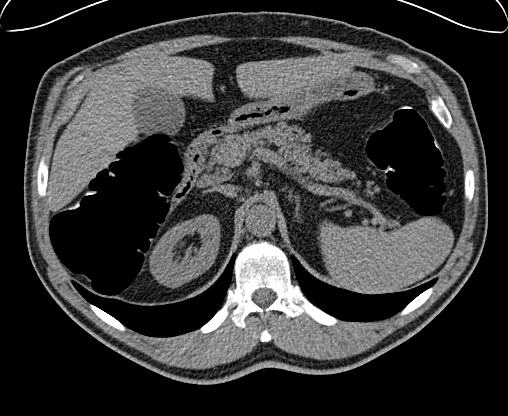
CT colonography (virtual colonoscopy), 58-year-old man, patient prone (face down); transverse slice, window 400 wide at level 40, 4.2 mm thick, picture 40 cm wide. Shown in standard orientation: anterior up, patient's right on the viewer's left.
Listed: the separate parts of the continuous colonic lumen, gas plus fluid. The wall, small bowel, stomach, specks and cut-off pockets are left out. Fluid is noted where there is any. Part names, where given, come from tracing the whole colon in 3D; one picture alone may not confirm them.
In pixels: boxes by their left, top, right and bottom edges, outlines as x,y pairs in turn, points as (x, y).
Height: about 14 cm above the top of the iliac crests. Colon lumen: 2 pieces.
Transverse colon running into the hepatic flexure, on the patient's right, at outline (166,144,175,148,181,170,174,172,180,178,170,193,154,190,167,205,163,218,154,223,155,232,147,237,145,249,134,248,142,259,133,278,117,292,97,290,92,285,96,277,72,270,56,251,50,234,52,220,78,210,86,197,96,195,98,190,90,184,100,172,106,170,109,179,115,178,117,174,110,168,124,159,119,154,141,145): 5.7 cm wide. Left colic (splenic) flexure, on the patient's left, at outline (403,110,414,111,423,121,442,161,438,169,444,174,437,182,425,186,427,189,443,186,437,196,442,201,432,212,421,210,396,192,388,182,393,178,387,175,395,173,396,168,391,163,379,167,367,152,371,137,394,123,395,114): 3.9 cm wide.
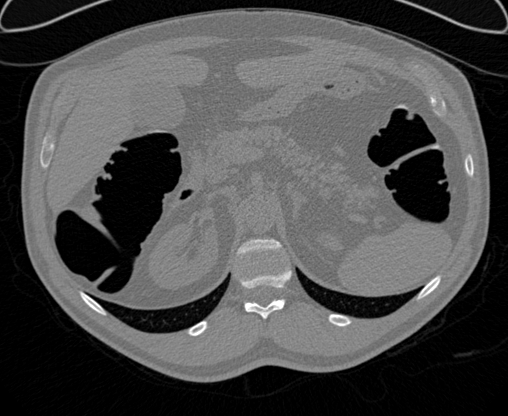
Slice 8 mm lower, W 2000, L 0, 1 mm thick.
Colon lumen: 3 pieces.
Stretch from the transverse colon to the ascending colon, on the patient's right, at outline (157,133,175,138,176,146,168,151,178,153,180,174,173,188,162,195,161,212,139,243,128,280,116,291,101,290,98,286,117,266,107,267,93,280,72,271,56,244,58,216,64,211,73,212,118,249,93,204,102,198,96,192,97,179,112,179,104,167,115,162,111,158,114,153,128,150,122,143): 4.7 cm wide. Left colic (splenic) flexure, on the patient's left, at outline (397,109,406,111,404,116,406,120,412,120,415,115,418,115,435,141,417,147,400,155,389,164,380,166,369,156,368,146,374,136,381,136,379,130,387,127,392,113): 2.7 cm wide, gas-filled; some tagged residue lies along the wall. Descending colon running into the left colic (splenic) flexure, on the patient's left, at (l=385, t=150, r=449, b=221): 3.3 cm wide.
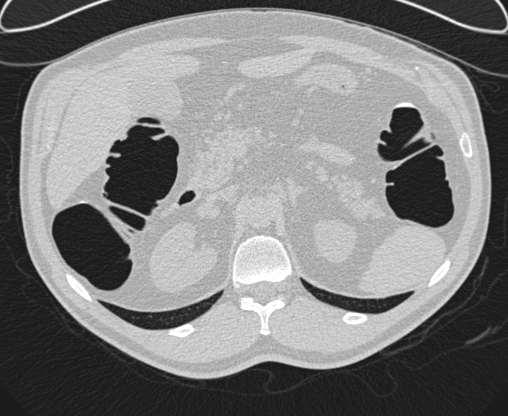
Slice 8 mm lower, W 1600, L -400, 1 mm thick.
5 separate pieces of colon lumen.
Ascending colon near the hepatic flexure, on the patient's right, at (l=53, t=204, r=131, b=289): 4.4 cm wide. Transverse colon near the hepatic flexure, on the patient's right, at (l=104, t=126, r=178, b=214): 4.6 cm wide. Transverse colon running into the hepatic flexure, on the patient's right, at outline (110,207,115,207,142,218,144,220,144,223,141,229,138,229,125,222,114,213,110,209): 0.9 cm wide. Left colic (splenic) flexure, on the patient's left, at outline (398,108,415,109,422,122,418,130,402,147,406,148,420,139,428,144,402,158,390,160,380,154,378,146,379,144,387,145,380,136,383,131,392,132,390,123,393,111): 2.2 cm wide, gas-filled; some tagged residue lies along the wall. Descending colon running into the left colic (splenic) flexure, on the patient's left, at (l=386, t=146, r=452, b=226): 4.3 cm wide.